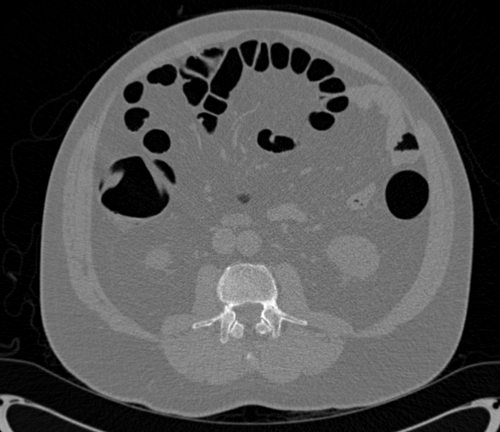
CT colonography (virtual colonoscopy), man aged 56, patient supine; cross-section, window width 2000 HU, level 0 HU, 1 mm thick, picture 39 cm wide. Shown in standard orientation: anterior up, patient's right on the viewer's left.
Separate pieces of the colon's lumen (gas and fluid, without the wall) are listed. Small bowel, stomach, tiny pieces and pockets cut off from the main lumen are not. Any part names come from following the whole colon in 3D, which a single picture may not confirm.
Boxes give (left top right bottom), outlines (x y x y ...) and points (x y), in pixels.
Level: about 4 cm above the top of the iliac crests. Colon lumen: 3 pieces.
Ascending colon, on the patient's right, at outline (130 157 141 159 159 196 164 193 167 195 166 204 155 214 144 217 127 216 110 209 102 201 103 194 114 188 124 176 123 168 113 168 115 163): 3.3 cm wide, no fluid. Ascending colon, on the patient's right, at (155 160 174 181): 0.6 cm wide, gas only. Descending colon, on the patient's left, at (386 171 427 218): 3.2 cm wide, filled with gas.
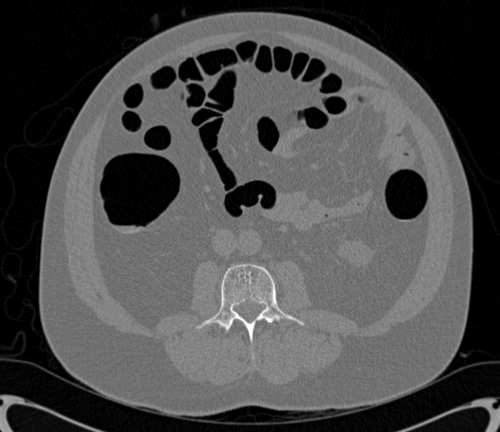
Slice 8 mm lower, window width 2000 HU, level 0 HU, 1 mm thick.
Colon lumen: 2 pieces.
Ascending colon, on the patient's right, at (100 154 179 233): 5.3 cm wide, about 5% fluid, not tagged, about 80 HU, up to 8 mm deep, fluid at (114 224 141 233). Descending colon, on the patient's left, at (386 170 426 218): 3.2 cm wide, gas-filled, no fluid.
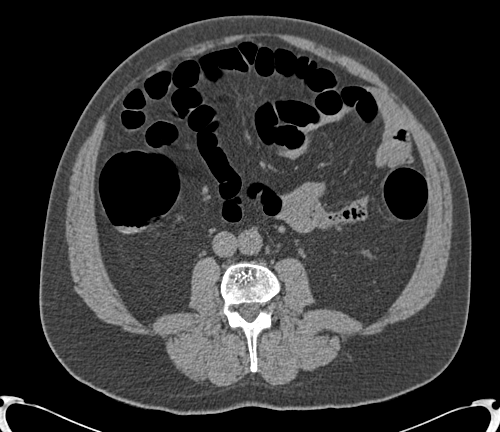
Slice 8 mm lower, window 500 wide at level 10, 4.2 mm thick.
Colon lumen: 2 pieces.
Upper cecum or lowest ascending colon, on the patient's right, at (100 153 178 232): 4.8 cm wide, under 5% fluid, untagged (70 HU), up to 6 mm deep, fluid at (117 225 134 232). Descending colon, on the patient's left, at (385 169 426 217): 3.2 cm wide, filled with gas.